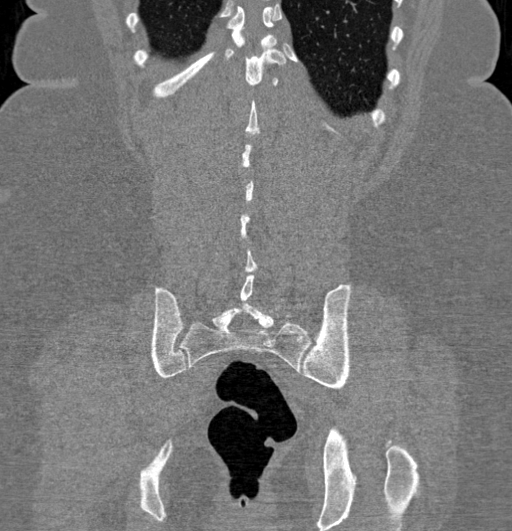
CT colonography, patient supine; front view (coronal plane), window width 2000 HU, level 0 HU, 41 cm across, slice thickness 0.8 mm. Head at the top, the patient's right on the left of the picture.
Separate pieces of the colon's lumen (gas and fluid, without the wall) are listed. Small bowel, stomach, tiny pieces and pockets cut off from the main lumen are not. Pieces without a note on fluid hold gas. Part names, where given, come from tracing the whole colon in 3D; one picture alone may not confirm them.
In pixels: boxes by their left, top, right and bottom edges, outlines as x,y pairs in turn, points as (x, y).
One piece of colon lumen.
1. Loop of colon, across the midline: outline (234,362,251,364,269,376,268,381,277,387,296,425,290,437,275,441,267,436,262,442,272,451,255,478,257,491,250,497,243,492,238,497,231,493,233,476,208,435,211,421,229,407,245,412,255,422,259,419,260,414,254,409,232,399,224,400,217,393,218,379); 3.8 cm wide.